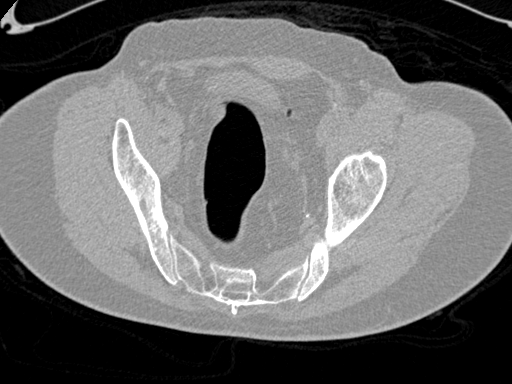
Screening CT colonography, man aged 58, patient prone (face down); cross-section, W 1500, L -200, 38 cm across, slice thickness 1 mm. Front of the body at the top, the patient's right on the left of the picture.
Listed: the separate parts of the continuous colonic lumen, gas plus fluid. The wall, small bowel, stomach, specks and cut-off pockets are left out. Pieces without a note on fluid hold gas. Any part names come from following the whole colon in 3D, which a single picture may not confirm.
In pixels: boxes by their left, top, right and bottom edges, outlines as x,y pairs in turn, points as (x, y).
The slice lies about 10 cm below the top of the iliac crests. Colon lumen: one piece.
1. Sigmoid colon near the rectum, near the midline: (l=204, t=103, r=264, b=239); 4.4 cm wide.